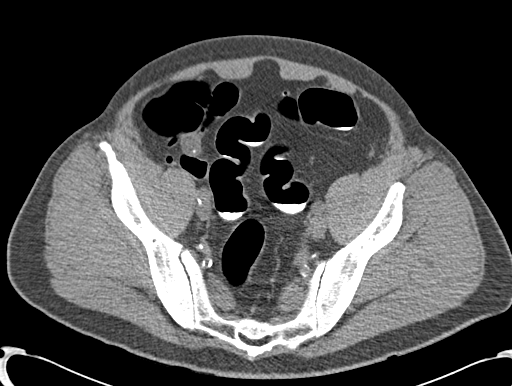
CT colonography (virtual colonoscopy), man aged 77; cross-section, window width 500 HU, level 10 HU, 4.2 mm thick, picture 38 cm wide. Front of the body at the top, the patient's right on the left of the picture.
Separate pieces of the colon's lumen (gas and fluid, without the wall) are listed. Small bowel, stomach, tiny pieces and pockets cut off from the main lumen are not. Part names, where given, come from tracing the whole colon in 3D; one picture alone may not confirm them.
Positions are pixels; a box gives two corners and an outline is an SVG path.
Position: supine (face up), as the fluid layers on the posterior side.
The slice lies about 9 cm below the top of the iliac crests. Colon lumen: 7 pieces.
1. Loop of colon, on the patient's right: x1=146 y1=83 x2=206 y2=133; 2.7 cm wide; gas-filled, no fluid.
2. Loop of colon, near the midline: x1=210 y1=160 x2=245 y2=218; 2.0 cm wide; fluid fills about 10%, tagged (680 HU), up to 7 mm deep, fluid at x1=220 y1=210 x2=241 y2=218.
3. Loop of colon, near the midline: outline M261 116L266 118L268 122V131L263 139L245 140L241 137L236 139L239 144L246 148L248 152L247 160L244 161L239 157L220 152L217 147L218 134L228 121L233 118H242L248 120L252 125L256 122L257 117Z; 1.5 cm wide; gas-filled; some tagged residue lies along the wall.
4. Loop of colon, near the midline: x1=224 y1=220 x2=262 y2=281; 2.3 cm wide; gas only.
5. Loop of colon, near the midline: outline M271 153H273L270 157L272 159L286 161L291 168V174L280 185V190H289L294 183L302 185L307 190L304 205L296 212L283 211L277 207L265 188V180L271 174L269 172L264 173L262 167L264 160Z; 1.7 cm wide; 20% of it is fluid, tagged bright, near 670 HU, up to 9 mm deep, fluid at x1=274 y1=201 x2=304 y2=212.
6. Loop of colon, near the midline: x1=283 y1=101 x2=296 y2=115; 0.8 cm wide; gas only.
7. Loop of colon, on the patient's left: x1=299 y1=89 x2=355 y2=125; 2.5 cm wide; gas, with bright residue at its wall.
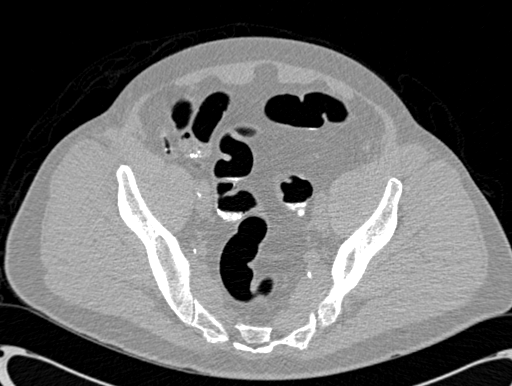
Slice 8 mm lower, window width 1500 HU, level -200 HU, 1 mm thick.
8 separate pieces of colon lumen.
1. Loop of colon, on the patient's right: x1=172 y1=102 x2=190 y2=127; 1.2 cm wide; gas only.
2. Loop of colon, near the midline: x1=215 y1=136 x2=252 y2=176; 1.6 cm wide; gas-filled; some tagged residue lies along the wall.
3. Loop of colon, near the midline: outline M240 191L249 193L254 199L255 203L253 206L244 210L241 216L237 219L231 220L223 218L218 214L217 211L219 208V199L224 197H232L237 195Z; 1.7 cm wide; about 30% fluid, contrast-tagged, about 640 HU, up to 10 mm deep, fluid at x1=217 y1=208 x2=242 y2=220.
4. Loop of colon, on the patient's right: x1=218 y1=183 x2=232 y2=194; 0.6 cm wide; gas only.
5. Loop of colon, near the midline: outline M249 217L263 220L266 229L257 244L254 256L246 263L252 273L248 288L252 295L249 299L241 300L233 296L225 286L220 272V261L225 246L238 232L240 224Z; 2.1 cm wide; gas-filled, no fluid.
6. Loop of colon, near the midline: x1=259 y1=280 x2=271 y2=292; 0.8 cm wide; gas only.
7. Loop of colon, on the patient's left: x1=265 y1=93 x2=346 y2=126; 2.1 cm wide; gas-filled, no fluid.
8. Loop of colon, on the patient's left: outline M293 176L307 181L311 187V194L305 198L306 203L302 209V213H299L296 209L291 208L285 204V194L281 188L282 183H291L293 181L291 177Z; 1.7 cm wide; 20% of it is fluid, tagged (560 HU), up to 10 mm deep, fluid at x1=285 y1=200 x2=306 y2=213.
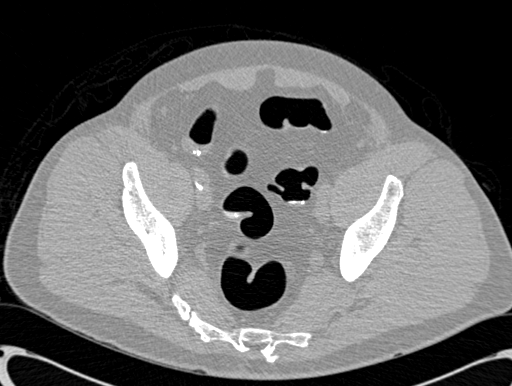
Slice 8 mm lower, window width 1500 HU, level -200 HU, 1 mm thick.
The open lumen of the colon shows in 5 places.
1. Loop of colon, near the midline: x1=221 y1=258 x2=284 y2=309; 2.4 cm wide; no fluid.
2. Loop of colon, near the midline: outline M241 187H249L259 193L270 207L272 224L267 232L258 237L254 238L246 235L241 228L242 220L251 217L254 213L252 211L241 210L236 217H230L225 213V200L232 192Z; 1.7 cm wide; about 5% fluid, tagged bright, near 340 HU, up to 6 mm deep, fluid at x1=225 y1=210 x2=240 y2=217.
3. Loop of colon, near the midline: x1=226 y1=151 x2=246 y2=173; 1.3 cm wide; filled with gas.
4. Loop of colon, on the patient's left: x1=260 y1=97 x2=330 y2=129; 1.9 cm wide; no fluid.
5. Loop of colon, on the patient's left: outline M309 167L316 169L317 176L316 180L311 185L303 180L300 182V188L309 191V196L304 203L291 204L287 199H284L281 194L268 188V186L271 185L283 192L285 188L276 181V177L282 171L293 169L302 172Z; 1.5 cm wide; about 10% fluid, tagged (370 HU), up to 4 mm deep, fluid at x1=288 y1=199 x2=305 y2=204.